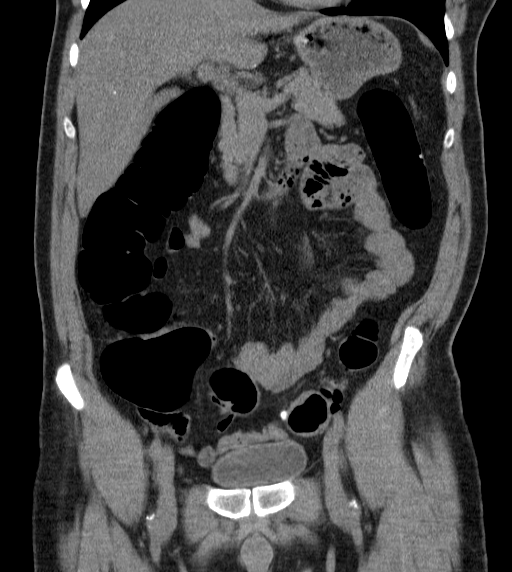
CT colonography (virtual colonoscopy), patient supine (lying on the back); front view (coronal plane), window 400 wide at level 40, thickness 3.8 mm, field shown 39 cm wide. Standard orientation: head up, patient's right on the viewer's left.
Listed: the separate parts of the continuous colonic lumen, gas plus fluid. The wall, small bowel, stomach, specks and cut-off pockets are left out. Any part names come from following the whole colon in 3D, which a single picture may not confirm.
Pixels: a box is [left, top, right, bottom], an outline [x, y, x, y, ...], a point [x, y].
The open lumen of the colon shows in 8 places.
1. Right colic (hepatic) flexure running into the ascending colon, on the patient's right: outline [196, 90, 211, 92, 218, 105, 201, 180, 189, 194, 181, 194, 185, 200, 177, 208, 164, 204, 167, 213, 158, 213, 162, 224, 155, 236, 147, 237, 138, 227, 132, 229, 143, 245, 136, 249, 126, 247, 122, 252, 125, 256, 140, 253, 148, 263, 150, 270, 144, 286, 118, 299, 99, 301, 82, 284, 79, 268, 81, 254, 88, 251, 84, 234, 89, 217, 103, 195, 118, 210, 127, 211, 112, 192, 137, 209, 143, 208, 138, 200, 116, 186, 131, 165, 144, 170, 136, 158, 154, 128, 159, 127, 160, 115]; 4.8 cm wide; gas-filled, no fluid.
2. Cecum, on the patient's right: [101, 329, 208, 409]; 5.0 cm wide; gas only.
3. Cecum-ascending junction, on the patient's right: [110, 296, 181, 335]; 2.8 cm wide; a trace of fluid.
4. Sigmoid colon, near the midline: [214, 371, 254, 410]; 2.1 cm wide; gas only.
5. Sigmoid colon, on the patient's left: [292, 396, 325, 429]; 1.7 cm wide; gas-filled, no fluid.
6. Sigmoid colon, on the patient's left: [341, 341, 375, 367]; 1.8 cm wide; no fluid.
7. Sigmoid-descending junction, on the patient's left: [359, 325, 373, 337]; 0.8 cm wide; filled with gas.
8. Descending colon running into the left colic (splenic) flexure, on the patient's left: outline [375, 93, 393, 96, 412, 128, 418, 149, 416, 158, 423, 168, 428, 193, 427, 217, 421, 224, 410, 225, 396, 213, 368, 138, 360, 106, 366, 96]; 3.3 cm wide; filled with gas.